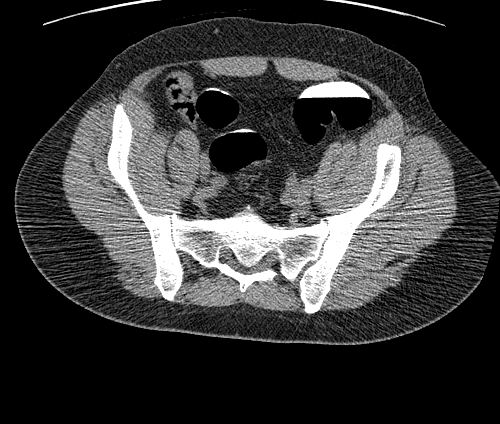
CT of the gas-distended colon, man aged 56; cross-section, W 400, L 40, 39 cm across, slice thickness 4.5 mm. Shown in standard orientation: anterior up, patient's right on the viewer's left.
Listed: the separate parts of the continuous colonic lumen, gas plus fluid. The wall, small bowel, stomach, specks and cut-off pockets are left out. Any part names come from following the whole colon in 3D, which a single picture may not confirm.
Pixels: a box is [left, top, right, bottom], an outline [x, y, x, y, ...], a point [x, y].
Patient prone (lying on the front): fluid settles along the anterior wall.
Height: about 7 cm below the top of the iliac crests. 3 separate pieces of colon lumen.
| Part | Side | Place | Width | Content |
| --- | --- | --- | --- | --- |
| sigmoid colon | on the patient's right | [197, 88, 236, 126] | 2.5 cm | filled with gas |
| sigmoid colon near the rectum | near the midline | [211, 133, 264, 169] | 2.6 cm | gas-filled; some tagged residue lies along the wall |
| sigmoid colon | on the patient's left | [295, 82, 369, 139] | 2.7 cm | fluid fills about 30%, tagged (750 HU), up to 15 mm deep, fluid at [299, 82, 368, 100] |